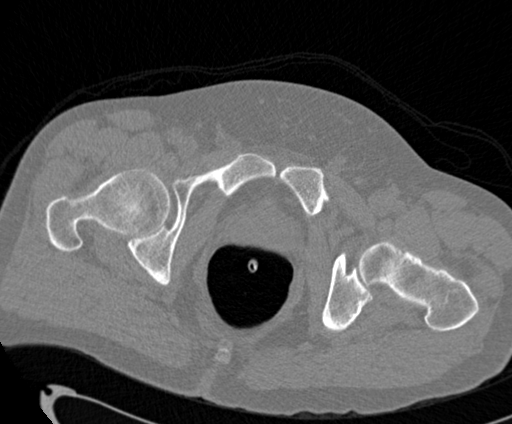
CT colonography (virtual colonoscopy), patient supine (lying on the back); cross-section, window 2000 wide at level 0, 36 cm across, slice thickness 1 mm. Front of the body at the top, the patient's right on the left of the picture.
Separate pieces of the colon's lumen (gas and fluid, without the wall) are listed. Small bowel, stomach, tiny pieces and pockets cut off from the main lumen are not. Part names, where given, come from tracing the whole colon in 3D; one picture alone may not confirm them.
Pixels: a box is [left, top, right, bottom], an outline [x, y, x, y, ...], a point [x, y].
Height: about 16 cm below the iliac crests. One piece of colon lumen.
1. Rectum, near the midline: [208, 246, 292, 326]; 5.2 cm wide; gas-filled, no fluid.